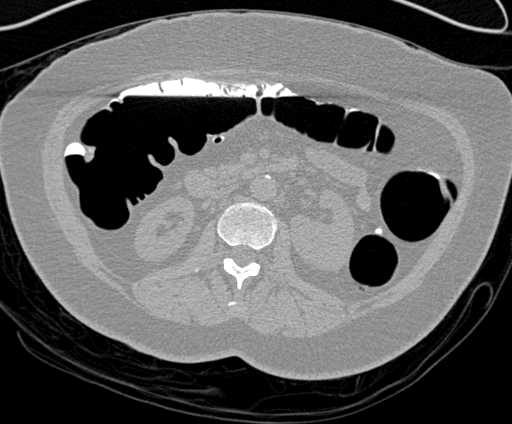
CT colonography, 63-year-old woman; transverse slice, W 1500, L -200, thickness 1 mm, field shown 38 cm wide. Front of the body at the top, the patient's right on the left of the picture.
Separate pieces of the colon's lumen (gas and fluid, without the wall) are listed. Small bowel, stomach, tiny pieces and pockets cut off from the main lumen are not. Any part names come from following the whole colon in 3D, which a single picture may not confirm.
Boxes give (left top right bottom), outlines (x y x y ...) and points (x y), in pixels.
Patient prone (lying on the front): fluid settles along the anterior wall.
Level: about 7 cm above the iliac crests. The open lumen of the colon shows in 6 places.
Transverse colon running into the right colic (hepatic) flexure, on the patient's right, at outline (184 77 227 88 254 85 255 111 226 130 206 132 203 145 192 154 182 152 169 135 166 140 173 149 173 157 168 163 162 164 151 153 146 154 148 162 162 176 154 189 144 192 142 199 136 196 134 204 124 198 128 216 119 227 97 225 81 208 80 189 66 162 67 147 73 143 81 145 83 161 89 163 97 148 81 139 89 119 103 110 112 112 113 99 128 89): 4.7 cm wide, 15% of it is fluid, tagged (830 HU), up to 20 mm deep, fluid at (113 77 257 103) and (65 143 84 156). Transverse colon, on the patient's left, at outline (277 83 317 106 342 108 344 120 352 112 375 117 377 123 371 149 368 150 370 140 359 147 341 145 337 134 332 141 317 140 306 131 301 132 277 120 274 106 269 114 263 113 260 96 264 85): 2.6 cm wide, 10% of it is fluid, contrast-tagged, about 790 HU, up to 12 mm deep, fluid at (260 83 297 98). Descending colon, on the patient's left, at (350 235 396 285): 3.3 cm wide, gas only. Transverse colon, on the patient's left, at (376 126 393 152): 1.2 cm wide, no fluid. Transverse colon, on the patient's left, at (381 172 449 241): 4.6 cm wide, under 5% fluid, tagged bright, near 740 HU, up to 4 mm deep, fluid at (429 173 439 178). Transverse colon, on the patient's left, at (447 181 456 198): 0.4 cm wide, no fluid.